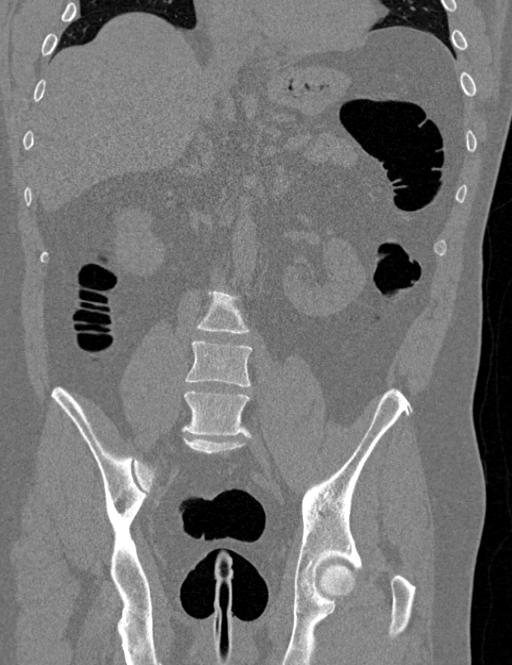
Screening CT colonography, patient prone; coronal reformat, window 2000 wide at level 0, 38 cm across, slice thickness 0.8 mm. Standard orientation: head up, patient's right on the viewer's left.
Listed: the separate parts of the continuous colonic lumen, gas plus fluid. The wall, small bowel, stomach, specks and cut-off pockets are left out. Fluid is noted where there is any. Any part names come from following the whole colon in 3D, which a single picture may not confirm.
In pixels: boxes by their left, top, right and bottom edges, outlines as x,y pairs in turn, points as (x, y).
10 separate pieces of colon lumen.
1. Upper cecum or lowest ascending colon, on the patient's right: outline (80,310,107,315,110,322,108,322,107,324,100,322,99,326,109,330,102,331,94,329,76,329,76,325,86,326,93,324,92,322,86,320,74,319,74,315,76,312); 0.8 cm wide.
2. Cecum near the ascending colon, on the patient's right: (l=78, t=333, r=111, b=350); 1.2 cm wide.
3. Ascending colon, on the patient's right: (l=79, t=264, r=116, b=289); 1.7 cm wide.
4. Upper cecum or lowest ascending colon, on the patient's right: (l=80, t=290, r=106, b=302); 0.6 cm wide.
5. Upper cecum or lowest ascending colon, on the patient's right: (l=81, t=302, r=108, b=311); 0.3 cm wide.
6. Rectum: outline (217,549,219,550,215,556,212,573,215,580,212,601,213,611,207,616,196,617,184,609,181,600,181,587,189,573,209,553); 2.5 cm wide; gas, with bright residue at its wall.
7. Sigmoid colon near the rectum, near the midline: (l=183, t=489, r=264, b=541); 3.4 cm wide.
8. Rectum, near the midline: (l=232, t=554, r=267, b=619); 2.6 cm wide; gas, with bright residue at its wall.
9. Descending colon running into the left colic (splenic) flexure, on the patient's left: outline (355,100,415,104,425,115,417,127,430,120,437,128,441,147,434,151,442,151,442,163,430,170,440,172,440,183,421,208,399,208,394,189,408,185,394,185,402,179,390,180,384,161,365,150,344,126,340,119,342,106); 4.3 cm wide.
10. Descending colon, on the patient's left: outline (383,244,398,245,407,255,407,260,411,264,417,263,420,274,417,279,409,281,411,285,389,289,385,293,378,287,374,280,374,275,378,264,389,254,388,252,379,252,378,250); 2.5 cm wide.